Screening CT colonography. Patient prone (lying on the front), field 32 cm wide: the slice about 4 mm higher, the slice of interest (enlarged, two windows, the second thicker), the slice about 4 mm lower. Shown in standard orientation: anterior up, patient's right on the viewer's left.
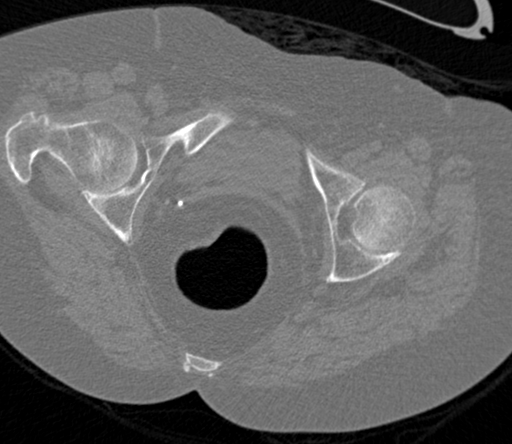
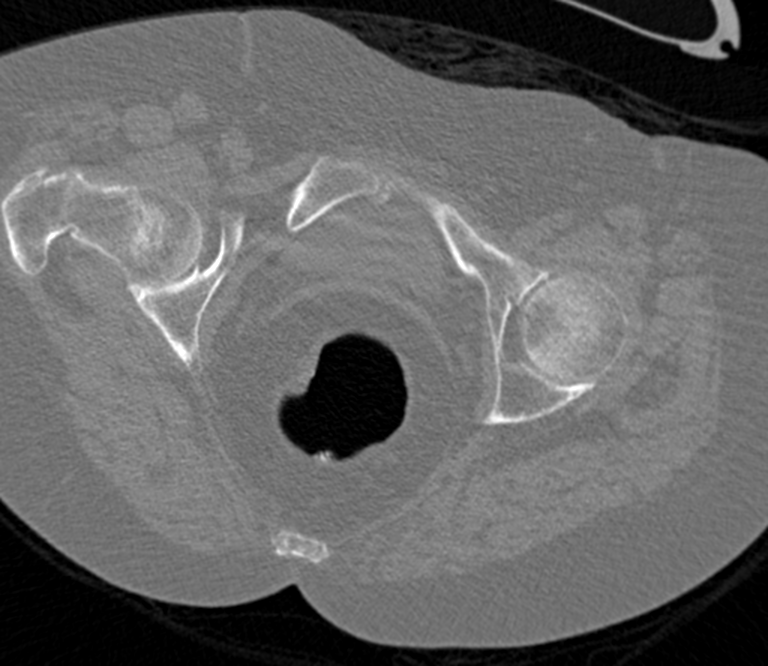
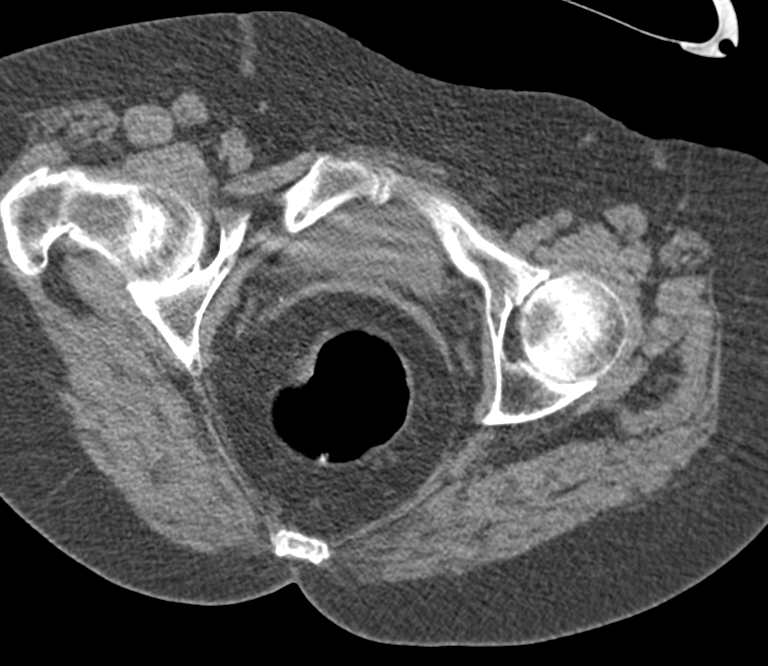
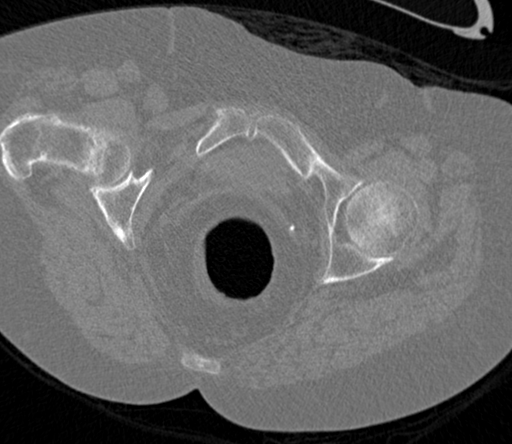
Height: about 14 cm below the top of the iliac crests.
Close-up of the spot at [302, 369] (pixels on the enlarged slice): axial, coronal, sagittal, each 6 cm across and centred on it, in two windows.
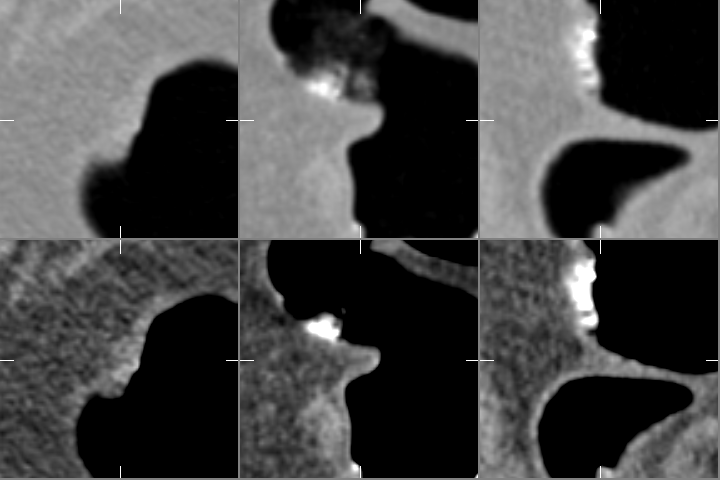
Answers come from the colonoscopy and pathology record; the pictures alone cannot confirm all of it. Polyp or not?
No polyp was recorded on CT colonography or optical colonoscopy, so a look-alike is likely.